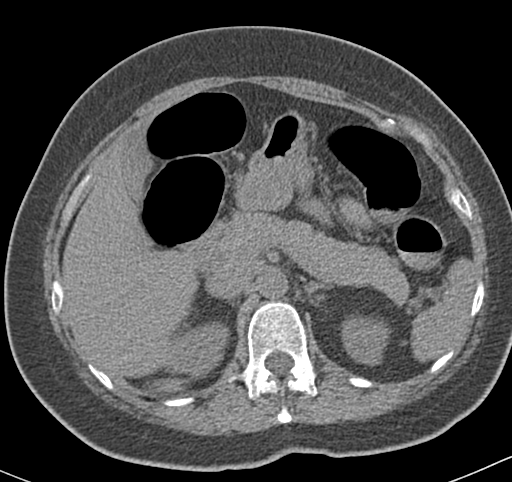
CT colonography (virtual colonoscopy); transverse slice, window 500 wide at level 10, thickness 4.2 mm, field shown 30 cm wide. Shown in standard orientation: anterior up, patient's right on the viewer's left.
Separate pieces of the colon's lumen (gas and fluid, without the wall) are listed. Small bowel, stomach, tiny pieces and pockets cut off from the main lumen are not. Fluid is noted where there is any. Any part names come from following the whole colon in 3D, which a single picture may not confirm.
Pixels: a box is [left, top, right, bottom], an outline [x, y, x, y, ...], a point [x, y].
The fluid lies against the posterior wall of the bowel, so the patient is supine.
Level: about 12 cm above the iliac crests. 4 separate pieces of colon lumen.
Hepatic flexure running into the ascending colon, on the patient's right, at [145, 158, 222, 242]: 3.9 cm wide. Transverse colon running into the hepatic flexure, on the patient's right, at [149, 94, 243, 156]: 3.3 cm wide. Transverse colon, on the patient's left, at outline [348, 129, 363, 129, 385, 136, 411, 157, 419, 187, 409, 210, 396, 221, 384, 222, 377, 216, 374, 210, 377, 205, 369, 202, 369, 185, 338, 155, 335, 139]: 3.0 cm wide, 10% of it is fluid, not tagged, about 10 HU, up to 11 mm deep, fluid at [374, 205, 410, 222]. Descending colon near the left colic (splenic) flexure, on the patient's left, at [398, 221, 439, 269]: 2.2 cm wide, about 40% fluid, not tagged, about 50 HU, up to 12 mm deep, fluid at [400, 249, 438, 269].